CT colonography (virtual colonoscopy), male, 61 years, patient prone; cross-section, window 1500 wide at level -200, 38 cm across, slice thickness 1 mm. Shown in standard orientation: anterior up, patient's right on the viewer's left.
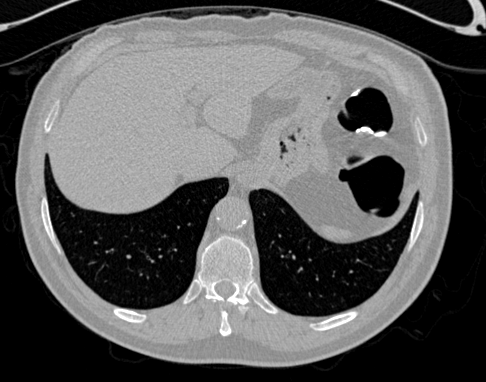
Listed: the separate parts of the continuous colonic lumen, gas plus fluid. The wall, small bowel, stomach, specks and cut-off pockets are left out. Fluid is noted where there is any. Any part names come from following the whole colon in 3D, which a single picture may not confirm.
Boxes give (left top right bottom), outlines (x y x y ...) and points (x y), in pixels.
The slice lies about 17 cm above the top of the iliac crests. Colon lumen: 2 pieces.
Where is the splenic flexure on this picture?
On the patient's left, (338 88 391 131), 2.8 cm wide, gas, with bright residue at its wall.
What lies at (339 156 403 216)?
Descending colon near the splenic flexure, 3.7 cm wide.